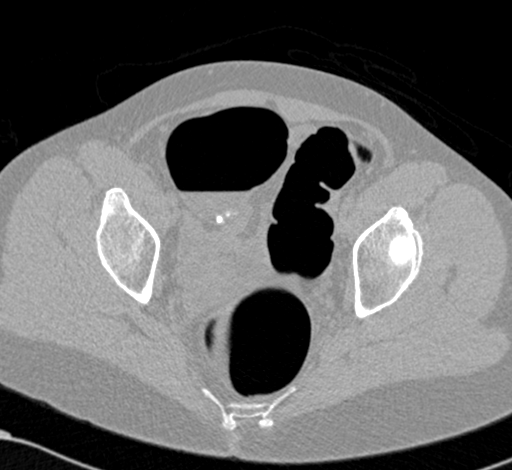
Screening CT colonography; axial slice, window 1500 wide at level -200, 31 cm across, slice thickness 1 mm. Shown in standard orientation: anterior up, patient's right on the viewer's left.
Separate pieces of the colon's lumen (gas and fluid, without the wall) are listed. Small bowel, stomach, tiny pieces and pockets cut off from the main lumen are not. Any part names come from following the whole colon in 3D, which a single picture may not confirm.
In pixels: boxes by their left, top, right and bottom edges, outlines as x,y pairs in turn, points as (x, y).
Patient supine (lying on the back): fluid settles along the back wall.
The slice lies about 12 cm below the iliac crests. The open lumen of the colon shows in 3 places.
1. Colon, near the midline: (l=166, t=107, r=287, b=217); 5.5 cm wide; about 15% fluid, untagged (20 HU), up to 18 mm deep, fluid at (l=177, t=189, r=249, b=217).
2. Colon, near the midline: (l=230, t=290, r=309, b=395); 4.8 cm wide; gas only.
3. Colon, on the patient's left: outline (324,127,337,128,345,135,354,166,350,177,338,188,322,180,318,182,328,192,328,198,313,205,332,221,330,258,314,277,279,271,272,263,268,246,269,228,278,223,273,215,274,205,297,151); 3.6 cm wide; gas-filled, no fluid.